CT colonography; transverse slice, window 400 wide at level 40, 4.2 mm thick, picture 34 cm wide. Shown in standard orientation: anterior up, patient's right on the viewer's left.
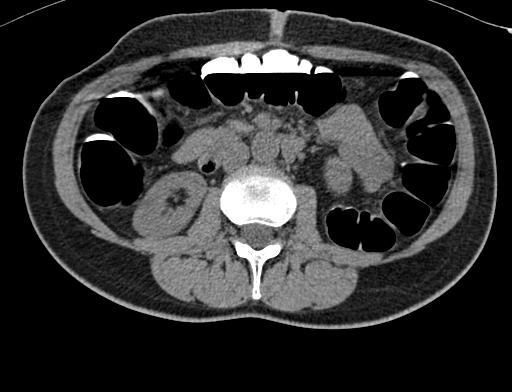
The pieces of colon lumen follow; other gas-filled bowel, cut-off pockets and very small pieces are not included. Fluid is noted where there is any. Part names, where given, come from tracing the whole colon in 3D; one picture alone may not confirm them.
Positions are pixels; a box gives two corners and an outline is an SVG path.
The fluid lies against the front wall of the bowel, so the patient is prone (lying on the front).
Level: about 5 cm above the iliac crests. Colon lumen: 11 pieces.
1. Ascending colon near the right colic (hepatic) flexure, on the patient's right: x1=82 y1=135 x2=129 y2=204; 3.0 cm wide; 5% of it is fluid, contrast-tagged, about 760 HU, up to 6 mm deep, fluid at x1=87 y1=135 x2=110 y2=143.
2. Transverse colon, on the patient's right: outline M122 92L133 95L138 105L154 121L153 144L146 152L125 145L112 131L102 127L96 119L97 111L106 97Z; 2.6 cm wide; 5% of it is fluid, tagged bright, near 660 HU, up to 5 mm deep, fluid at x1=107 y1=92 x2=134 y2=99.
3. Ascending colon, on the patient's right: x1=127 y1=178 x2=138 y2=200; 0.6 cm wide.
4. Transverse colon, on the patient's right: x1=174 y1=77 x2=206 y2=104; 1.6 cm wide.
5. Transverse colon, across the midline: outline M278 49L314 67L325 68L337 77L339 84L330 105L317 113L306 110L299 102L297 88L292 90L293 100L287 97L285 103L266 100V91L250 96L247 89L238 99L225 101L200 76L204 65L214 59L240 61L248 54L261 57Z; 2.9 cm wide; fluid fills about 40%, contrast-tagged, about 860 HU, up to 19 mm deep, fluid at x1=200 y1=49 x2=330 y2=77.
6. Junction of the sigmoid and descending colon, on the patient's left: x1=329 y1=210 x2=393 y2=249; 1.8 cm wide.
7. Transverse colon, on the patient's left: outline M407 80H417L421 82L424 87L416 98L417 103L411 108L404 120L399 124H392L387 121L381 112V98L386 93L396 92L400 85Z; 1.9 cm wide; gas, with bright residue at its wall.
8. Descending colon, on the patient's left: x1=383 y1=194 x2=427 y2=233; 1.9 cm wide.
9. Transverse colon, on the patient's left: outline M418 167L430 171L443 181L445 188L436 202L426 201L412 191L406 184V181L415 174Z; 1.8 cm wide.
10. Transverse colon, on the patient's left: x1=409 y1=126 x2=454 y2=161; 2.0 cm wide.
11. Transverse colon, on the patient's left: x1=412 y1=107 x2=447 y2=129; 0.8 cm wide.